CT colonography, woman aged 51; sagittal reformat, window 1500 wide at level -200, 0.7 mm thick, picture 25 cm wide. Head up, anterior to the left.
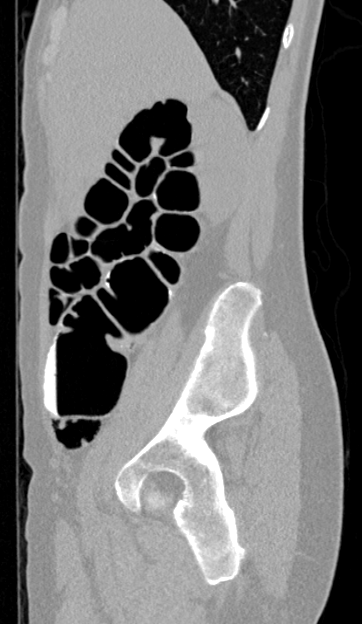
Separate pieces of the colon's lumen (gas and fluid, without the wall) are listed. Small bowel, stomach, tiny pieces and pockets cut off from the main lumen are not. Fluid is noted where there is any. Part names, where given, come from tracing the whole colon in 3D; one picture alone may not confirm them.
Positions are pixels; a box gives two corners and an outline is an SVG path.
The fluid lies against the front wall of the bowel, so the patient is prone.
The plane lies 8 cm right of the midline. 11 separate pieces of colon lumen.
1. Cecum: x1=44 y1=295 x2=126 y2=415; 5.2 cm wide; 10% of it is fluid, tagged bright, near 680 HU, up to 10 mm deep, fluid at x1=44 y1=338 x2=58 y2=413.
2. Transverse colon: x1=77 y1=218 x2=95 y2=235; 1.0 cm wide.
3. Transverse colon: x1=85 y1=179 x2=127 y2=223; 2.6 cm wide.
4. Ascending colon near the cecum: outline M135 258L142 259L166 288L167 301L147 326L139 331H130L123 327L97 293L102 288L116 299L117 295L107 280L111 278L116 265Z; 3.4 cm wide; gas-filled; some tagged residue lies along the wall.
5. Transverse colon near the hepatic flexure: x1=106 y1=164 x2=129 y2=189; 0.8 cm wide.
6. Transverse colon near the hepatic flexure: x1=113 y1=150 x2=133 y2=170; 0.6 cm wide.
7. Hepatic flexure: outline M168 100L185 105V118L190 126L189 142L182 149L162 155L160 151L166 138L151 135L148 139L150 151L140 161H136L120 144L121 133L139 112L150 110L157 102L165 104Z; 2.3 cm wide.
8. Ascending colon: outline M160 252L169 256L175 261L179 269L177 280L175 282H170L167 280L161 272V270L155 265V263L150 258V255L152 253Z; 1.2 cm wide.
9. Ascending colon: x1=155 y1=214 x2=198 y2=251; 2.5 cm wide.
10. Ascending colon near the hepatic flexure: x1=157 y1=171 x2=198 y2=210; 2.6 cm wide.
11. Hepatic flexure running into the ascending colon: x1=170 y1=152 x2=192 y2=166; 0.9 cm wide.